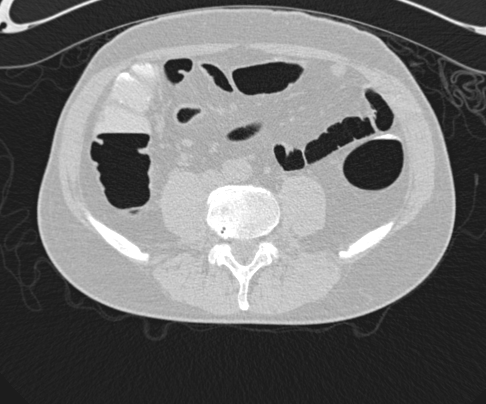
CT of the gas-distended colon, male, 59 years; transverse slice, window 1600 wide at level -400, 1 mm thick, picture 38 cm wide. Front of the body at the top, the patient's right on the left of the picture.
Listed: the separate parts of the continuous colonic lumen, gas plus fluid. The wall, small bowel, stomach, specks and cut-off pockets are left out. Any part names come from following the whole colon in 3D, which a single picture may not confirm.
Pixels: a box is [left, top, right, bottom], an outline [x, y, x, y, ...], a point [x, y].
The fluid lies against the anterior wall of the bowel, so the patient is prone (face down).
Height: at the iliac crests. 3 separate pieces of colon lumen.
1. Colon, on the patient's right: [91, 118, 150, 208]; 3.6 cm wide; about 15% fluid, near 130 HU, up to 14 mm deep, fluid at [97, 118, 150, 135].
2. Colon, near the midline: [233, 62, 301, 94]; 2.2 cm wide; no fluid.
3. Colon, on the patient's left: [344, 134, 402, 189]; 3.7 cm wide; 5% of it is fluid, contrast-tagged, about 360 HU, up to 6 mm deep, fluid at [376, 134, 398, 141].